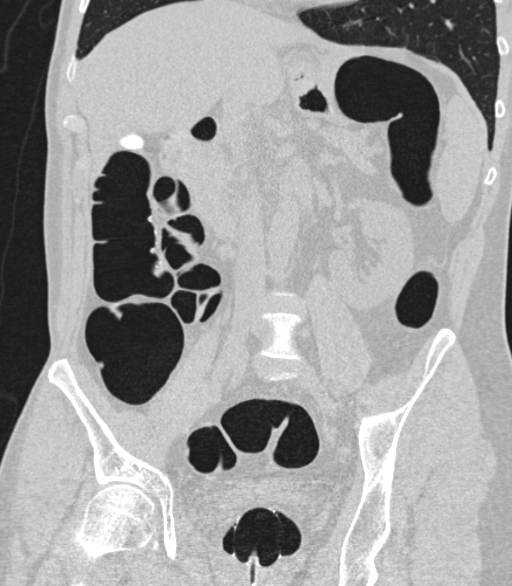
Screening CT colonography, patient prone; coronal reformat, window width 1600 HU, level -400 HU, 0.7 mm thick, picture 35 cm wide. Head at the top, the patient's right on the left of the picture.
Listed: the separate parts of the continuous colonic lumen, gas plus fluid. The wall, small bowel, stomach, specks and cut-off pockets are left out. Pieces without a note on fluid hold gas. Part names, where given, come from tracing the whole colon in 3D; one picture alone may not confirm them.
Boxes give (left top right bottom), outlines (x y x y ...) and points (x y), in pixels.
The open lumen of the colon shows in 8 places.
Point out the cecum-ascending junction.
On the patient's right, (86 303 182 404), 5.1 cm wide.
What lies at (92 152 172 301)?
Transverse colon running into the right colic (hepatic) flexure, 3.9 cm wide.
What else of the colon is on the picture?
Right colic (hepatic) flexure, on the patient's right, (120 137 142 146), 0.7 cm wide, filled with fluid, contrast-tagged, about 1100 HU.
Sigmoid colon, on the patient's right, (188 427 235 472), 2.4 cm wide.
Sigmoid colon near the rectum, near the midline, (221 400 318 467), 3.0 cm wide.
Rectum, near the midline, (223 509 300 565), 2.8 cm wide, gas-filled; some tagged residue lies along the wall.
Descending colon running into the splenic flexure, on the patient's left, outline (362 56 416 71 436 96 438 123 426 172 431 194 422 204 404 197 392 173 389 125 403 113 362 122 340 108 335 91 338 71 347 61), 4.4 cm wide.
Descending colon near the sigmoid colon, on the patient's left, (396 271 436 327), 2.5 cm wide.